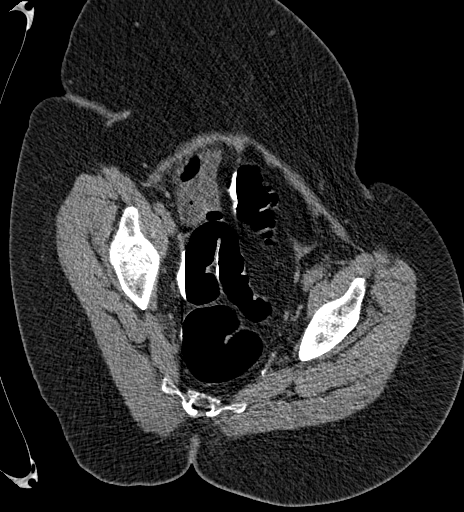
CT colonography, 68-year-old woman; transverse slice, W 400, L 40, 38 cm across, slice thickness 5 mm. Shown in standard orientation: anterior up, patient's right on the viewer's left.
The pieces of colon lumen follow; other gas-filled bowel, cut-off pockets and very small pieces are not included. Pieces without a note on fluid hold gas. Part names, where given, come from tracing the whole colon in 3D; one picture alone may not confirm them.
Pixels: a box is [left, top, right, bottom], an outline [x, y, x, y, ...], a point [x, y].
Patient in right lateral decubitus: fluid settles along the right wall.
The slice lies about 10 cm below the iliac crests. The open lumen of the colon shows in 3 places.
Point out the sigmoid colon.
Near the midline, outline [209, 223, 220, 223, 235, 235, 238, 254, 242, 258, 238, 275, 246, 277, 250, 298, 259, 300, 265, 307, 262, 317, 250, 318, 226, 292, 219, 272, 222, 243, 219, 234, 215, 238, 212, 259, 202, 271, 213, 277, 216, 294, 201, 303, 185, 299, 181, 294, 177, 274, 182, 252, 189, 246, 193, 233], 2.5 cm wide, fluid fills about 5%, tagged bright, near 680 HU, up to 9 mm deep, fluid at [177, 249, 187, 299]; near the midline, outline [243, 168, 254, 170, 260, 178, 260, 185, 263, 188, 269, 187, 263, 190, 266, 195, 276, 195, 275, 201, 269, 200, 254, 211, 258, 214, 267, 210, 270, 213, 269, 219, 272, 221, 272, 225, 255, 226, 235, 210, 234, 204, 236, 202, 230, 195, 229, 189, 235, 172, 235, 186, 237, 186, 238, 172], 2.5 cm wide, about 10% fluid, tagged bright, near 760 HU, up to 8 mm deep, fluid at [229, 177, 238, 205].
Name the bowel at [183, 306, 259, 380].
Rectum near the sigmoid colon, 3.3 cm wide.